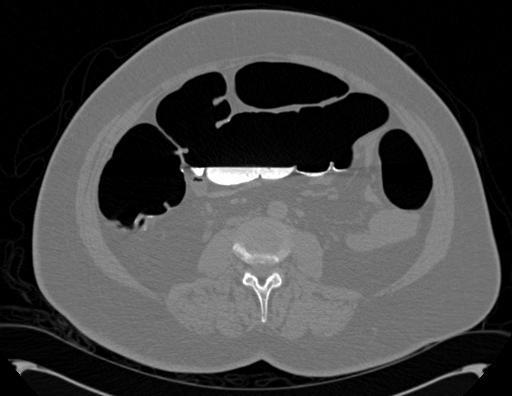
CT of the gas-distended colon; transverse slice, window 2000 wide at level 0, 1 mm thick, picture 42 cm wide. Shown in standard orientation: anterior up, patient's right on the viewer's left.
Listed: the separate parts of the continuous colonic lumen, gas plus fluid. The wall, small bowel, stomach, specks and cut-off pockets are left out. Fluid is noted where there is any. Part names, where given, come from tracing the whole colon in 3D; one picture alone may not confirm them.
Positions are pixels; a box gives two corners and an outline is an SVG path.
Position: supine (lying on the back), as the fluid layers on the back side.
Level: about 5 cm above the top of the iliac crests. Colon lumen: 4 pieces.
Ascending colon, on the patient's right, at x1=99 y1=124 x2=184 y2=227: 5.8 cm wide. Transverse colon, across the midline, at outline M212 72L221 75L225 91L211 103L217 106L225 100L230 109L226 117L214 123L217 129L240 113H298L301 108H323L351 93L379 99L387 108V118L351 144L350 163L341 171L333 169L332 160L328 162L330 170L314 176L301 173L295 164V169L279 178L258 176L240 184L222 185L204 172L197 175L193 171L183 154L189 149L177 143L156 117L166 96L187 81Z: 5.3 cm wide, 10% of it is fluid, tagged bright, near 1040 HU, up to 17 mm deep, fluid at x1=192 y1=165 x2=295 y2=185 and x1=306 y1=172 x2=320 y2=176. Sigmoid colon, near the midline, at x1=235 y1=62 x2=347 y2=107: 3.7 cm wide. Descending colon, on the patient's left, at x1=379 y1=129 x2=431 y2=208: 4.0 cm wide.